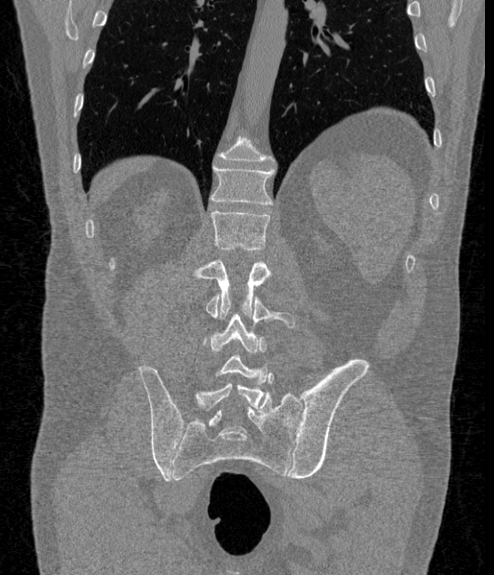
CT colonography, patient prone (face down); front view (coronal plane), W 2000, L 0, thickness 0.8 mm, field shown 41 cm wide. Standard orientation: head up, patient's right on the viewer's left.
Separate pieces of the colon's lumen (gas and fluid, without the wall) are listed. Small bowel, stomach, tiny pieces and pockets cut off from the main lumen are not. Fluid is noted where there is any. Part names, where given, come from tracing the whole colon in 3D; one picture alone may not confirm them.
Pixels: a box is [left, top, right, bottom], an outline [x, y, x, y, ...], a point [x, y].
One piece of colon lumen.
Rectum, near the midline, at [208, 473, 269, 554]: 4.1 cm wide.